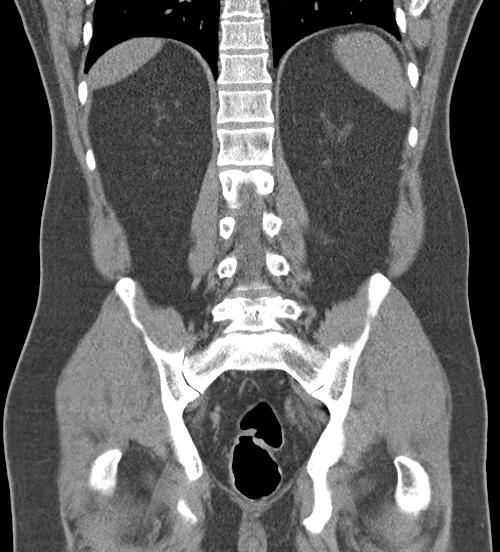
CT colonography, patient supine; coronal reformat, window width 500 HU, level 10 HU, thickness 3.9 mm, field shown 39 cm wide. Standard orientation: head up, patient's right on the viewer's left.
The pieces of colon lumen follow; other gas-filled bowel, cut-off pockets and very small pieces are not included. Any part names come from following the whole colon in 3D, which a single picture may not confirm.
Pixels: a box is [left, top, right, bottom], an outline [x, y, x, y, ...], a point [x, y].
The open lumen of the colon shows in 2 places.
Rectum, near the midline, at [233, 437, 278, 497]: 3.2 cm wide, no fluid. Rectum, near the midline, at outline [261, 405, 266, 406, 270, 410, 277, 425, 280, 435, 280, 442, 277, 446, 266, 441, 261, 435, 257, 435, 257, 427, 249, 426, 242, 428, 241, 426, 248, 414, 253, 412]: 1.7 cm wide, no fluid.